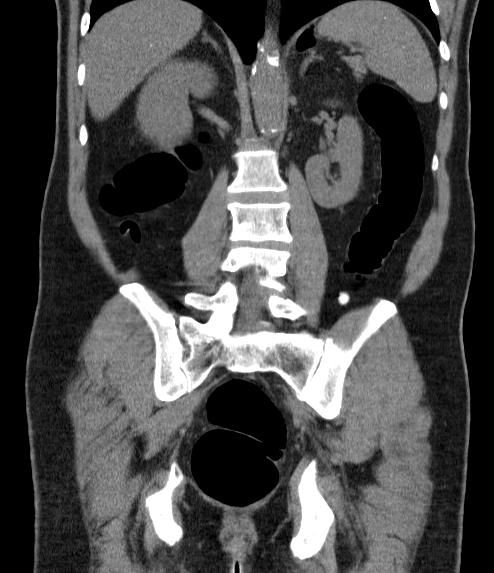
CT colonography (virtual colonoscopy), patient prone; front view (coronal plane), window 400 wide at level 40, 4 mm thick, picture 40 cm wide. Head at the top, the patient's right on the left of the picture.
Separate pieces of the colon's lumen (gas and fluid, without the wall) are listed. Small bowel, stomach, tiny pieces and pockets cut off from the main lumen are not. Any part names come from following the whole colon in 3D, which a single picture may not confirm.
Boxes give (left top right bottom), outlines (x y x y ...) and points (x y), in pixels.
Colon lumen: 6 pieces.
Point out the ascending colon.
On the patient's right, outline (111 189 126 206 126 210 116 212 109 209 105 205 103 200 103 194 107 190), 1.3 cm wide, filled with gas; on the patient's right, (116 156 182 209), 3.3 cm wide, gas only; on the patient's right, (169 158 183 175), 0.4 cm wide, gas-filled, no fluid.
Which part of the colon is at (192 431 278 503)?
Rectum, 5.3 cm wide, no fluid.
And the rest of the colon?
Rectosigmoid region, near the midline, outline (235 381 257 388 278 412 284 426 281 446 209 418 213 408 212 396 218 389), 3.7 cm wide, filled with gas.
Descending colon running into the left colic (splenic) flexure, on the patient's left, outline (374 86 395 92 410 107 420 139 422 164 419 195 409 223 391 239 377 266 361 271 350 258 350 248 354 237 363 232 362 225 371 211 383 206 379 198 386 193 382 188 385 136 366 119 360 107 363 92), 3.2 cm wide, no fluid.